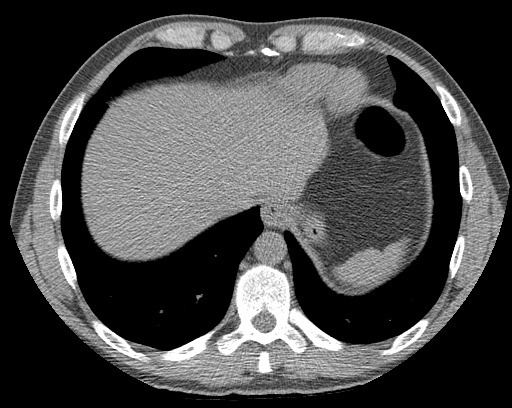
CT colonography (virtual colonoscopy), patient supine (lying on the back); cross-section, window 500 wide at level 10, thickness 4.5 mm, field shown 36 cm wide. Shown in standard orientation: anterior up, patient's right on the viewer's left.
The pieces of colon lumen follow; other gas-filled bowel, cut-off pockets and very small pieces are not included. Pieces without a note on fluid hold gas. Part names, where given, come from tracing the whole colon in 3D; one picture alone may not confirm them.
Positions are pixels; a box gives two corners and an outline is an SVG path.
The slice lies about 20 cm above the iliac crests. The open lumen of the colon shows in one place.
1. Left colic (splenic) flexure, on the patient's left: x1=359 y1=109 x2=402 y2=154; 2.4 cm wide.